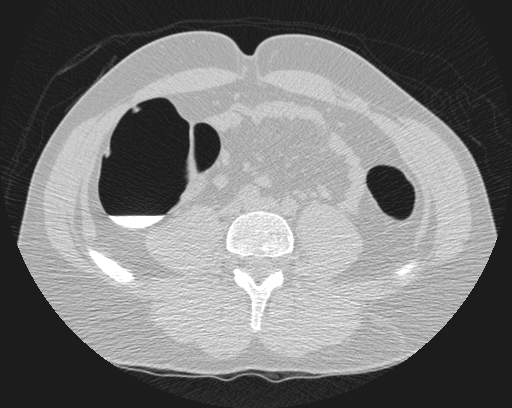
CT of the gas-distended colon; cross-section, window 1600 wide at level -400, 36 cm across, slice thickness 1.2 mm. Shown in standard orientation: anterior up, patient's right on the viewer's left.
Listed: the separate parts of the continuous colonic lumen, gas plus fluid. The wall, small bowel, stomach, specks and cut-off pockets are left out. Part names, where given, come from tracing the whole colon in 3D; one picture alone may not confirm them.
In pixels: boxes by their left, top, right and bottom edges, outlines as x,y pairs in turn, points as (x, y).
The fluid lies against the posterior wall of the bowel, so the patient is supine.
Height: at the iliac crests. 3 separate pieces of colon lumen.
1. Cecum near the ascending colon, on the patient's right: (l=99, t=98, r=188, b=227); 5.7 cm wide; about 5% fluid, tagged bright, near 1160 HU, up to 10 mm deep, fluid at (l=110, t=214, r=162, b=227).
2. Cecum, on the patient's right: (l=194, t=123, r=219, b=170); 1.8 cm wide; gas-filled, no fluid.
3. Junction of the sigmoid and descending colon, on the patient's left: (l=366, t=166, r=414, b=219); 2.6 cm wide; gas only.
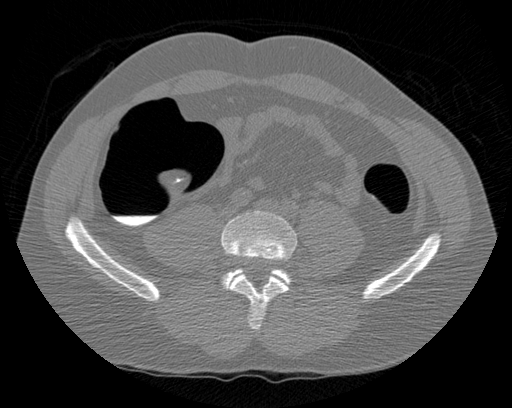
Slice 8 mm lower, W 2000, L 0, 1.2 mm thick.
Colon lumen: 2 pieces.
1. Cecum near the ascending colon, on the patient's right: outline (163,98,174,101,186,122,214,127,223,141,222,156,212,174,190,190,186,189,192,175,186,169,160,171,156,181,167,195,166,206,149,221,128,225,113,217,100,187,110,141,129,110); 4.9 cm wide; about 5% fluid, tagged bright, near 1090 HU, up to 10 mm deep, fluid at (l=113, t=213, r=157, b=226).
2. Junction of the sigmoid and descending colon, on the patient's left: (l=364, t=164, r=408, b=212); 2.5 cm wide; gas only.
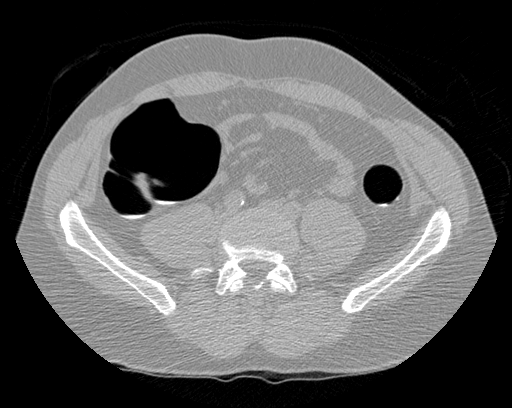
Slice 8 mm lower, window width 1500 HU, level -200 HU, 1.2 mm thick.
Colon lumen: 2 pieces.
1. Cecum near the ascending colon, on the patient's right: outline (163,99,168,99,187,123,207,126,216,133,220,144,217,168,200,191,173,204,156,202,151,187,164,187,161,180,143,171,132,172,128,180,149,209,142,217,126,218,113,206,103,186,107,172,120,175,109,165,114,159,111,139,120,123,141,105); 4.8 cm wide; a little fluid, tagged bright, near 470 HU, up to 4 mm deep, fluid at (l=156, t=199, r=173, b=204) and (l=121, t=213, r=143, b=218).
2. Junction of the sigmoid and descending colon, on the patient's left: (l=364, t=165, r=401, b=202); 2.5 cm wide; no fluid.